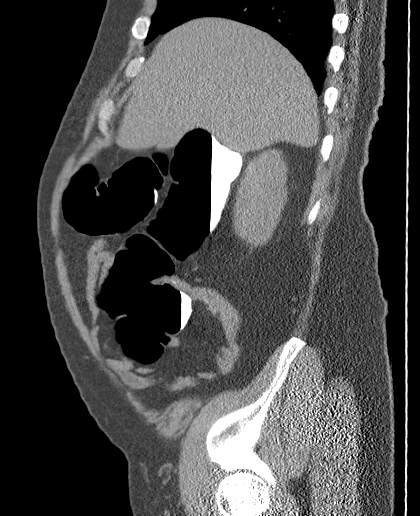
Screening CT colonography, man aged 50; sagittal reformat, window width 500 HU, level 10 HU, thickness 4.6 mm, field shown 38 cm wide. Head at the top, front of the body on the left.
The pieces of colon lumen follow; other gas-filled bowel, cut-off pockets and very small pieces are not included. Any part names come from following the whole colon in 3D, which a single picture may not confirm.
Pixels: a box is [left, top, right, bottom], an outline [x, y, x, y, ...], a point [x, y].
Patient supine: fluid settles along the posterior wall.
The plane lies 11 cm right of the midline. The open lumen of the colon shows in 3 places.
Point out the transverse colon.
[64, 159, 160, 234], 4.0 cm wide, gas-filled; some tagged residue lies along the wall.
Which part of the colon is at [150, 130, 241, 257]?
Right colic (hepatic) flexure running into the ascending colon, 5.1 cm wide, 25% of it is fluid, contrast-tagged, about 1060 HU, up to 31 mm deep, fluid at [208, 137, 241, 229].
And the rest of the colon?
Cecum near the ascending colon, outline [135, 235, 150, 240, 173, 266, 171, 272, 165, 271, 148, 283, 168, 285, 183, 292, 190, 305, 182, 328, 173, 333, 165, 329, 160, 332, 165, 340, 157, 341, 161, 349, 152, 360, 140, 360, 127, 353, 118, 337, 117, 325, 128, 313, 113, 315, 101, 302, 117, 254, 132, 250, 128, 240], 4.3 cm wide, 5% of it is fluid, contrast-tagged, about 1110 HU, up to 12 mm deep, fluid at [178, 292, 190, 329].